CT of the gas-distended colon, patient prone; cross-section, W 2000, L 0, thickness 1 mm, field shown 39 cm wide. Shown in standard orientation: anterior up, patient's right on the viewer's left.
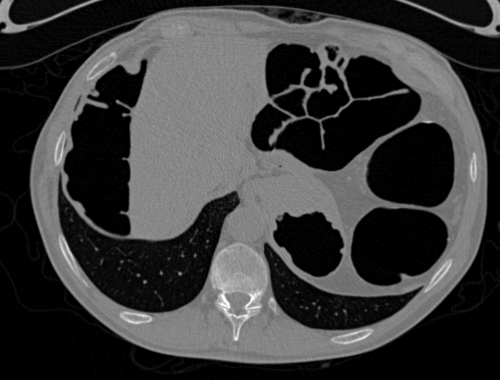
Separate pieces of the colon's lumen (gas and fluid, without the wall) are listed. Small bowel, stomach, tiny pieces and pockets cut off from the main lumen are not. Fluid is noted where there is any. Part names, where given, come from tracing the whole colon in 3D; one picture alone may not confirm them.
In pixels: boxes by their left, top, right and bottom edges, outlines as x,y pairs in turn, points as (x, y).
Height: about 18 cm above the top of the iliac crests. 3 separate pieces of colon lumen.
Loop of colon, on the patient's right, at outline (144,60,145,70,134,105,114,100,129,111,121,116,130,118,129,152,127,157,121,157,129,169,128,204,125,211,118,212,127,217,129,232,120,234,96,224,83,204,70,195,64,165,74,146,72,125,85,105,109,107,88,97,99,96,98,80,117,66,136,75): 4.6 cm wide. Loop of colon, on the patient's left, at (l=351, t=208, r=447, b=284): 5.2 cm wide. Loop of colon, on the patient's left, at (l=367, t=123, r=453, b=206): 5.8 cm wide.
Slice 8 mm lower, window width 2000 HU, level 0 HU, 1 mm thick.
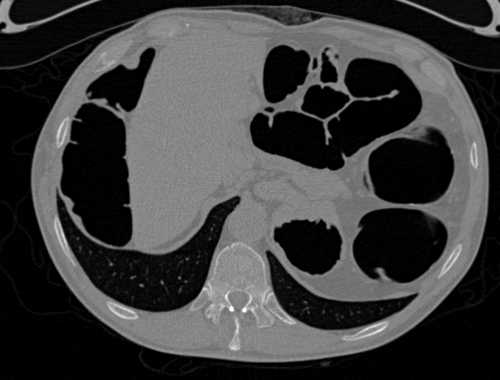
4 separate pieces of colon lumen.
Loop of colon, on the patient's right, at (l=61, t=103, r=131, b=245): 5.0 cm wide. Loop of colon, on the patient's right, at outline (149,48,153,49,154,54,136,103,130,110,126,110,117,101,114,104,116,109,108,103,105,97,89,98,92,91,87,92,87,89,94,81,119,65,128,70,136,69,139,66,141,55): 2.7 cm wide. Loop of colon, on the patient's left, at (l=353, t=209, r=446, b=282): 5.0 cm wide. Loop of colon, on the patient's left, at (l=369, t=130, r=453, b=202): 5.0 cm wide.
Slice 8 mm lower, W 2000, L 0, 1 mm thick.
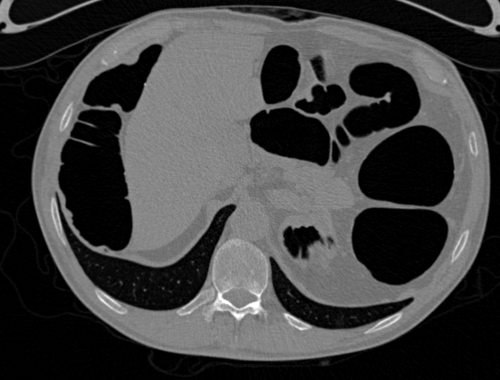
Colon lumen: 4 pieces.
Loop of colon, on the patient's right, at (l=59, t=110, r=131, b=249): 4.9 cm wide. Loop of colon, on the patient's right, at outline (152,45,159,45,160,51,142,84,133,108,126,111,118,102,113,102,109,106,84,102,88,86,96,77,121,64,127,66,135,64,141,53): 2.9 cm wide. Loop of colon, on the patient's left, at (l=352, t=208, r=447, b=284): 5.7 cm wide. Loop of colon, on the patient's left, at (l=359, t=126, r=453, b=205): 5.9 cm wide.